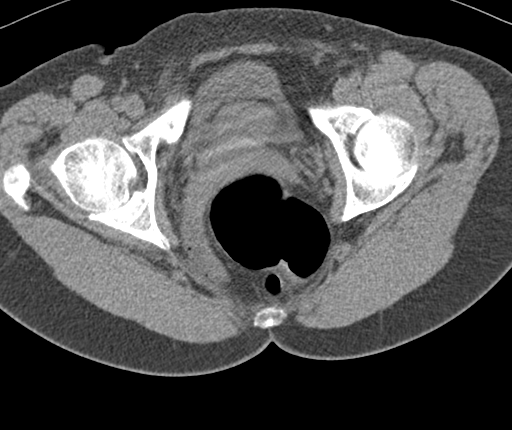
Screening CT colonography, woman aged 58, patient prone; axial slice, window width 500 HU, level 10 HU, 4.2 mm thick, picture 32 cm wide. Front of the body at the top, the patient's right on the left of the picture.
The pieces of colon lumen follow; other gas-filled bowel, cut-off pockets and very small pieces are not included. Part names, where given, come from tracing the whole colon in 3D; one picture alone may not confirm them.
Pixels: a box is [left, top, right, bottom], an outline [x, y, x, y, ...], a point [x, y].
Level: about 13 cm below the iliac crests. One piece of colon lumen.
Rectum near the sigmoid colon, across the midline, at [212, 179, 327, 274]: 4.2 cm wide, gas only.